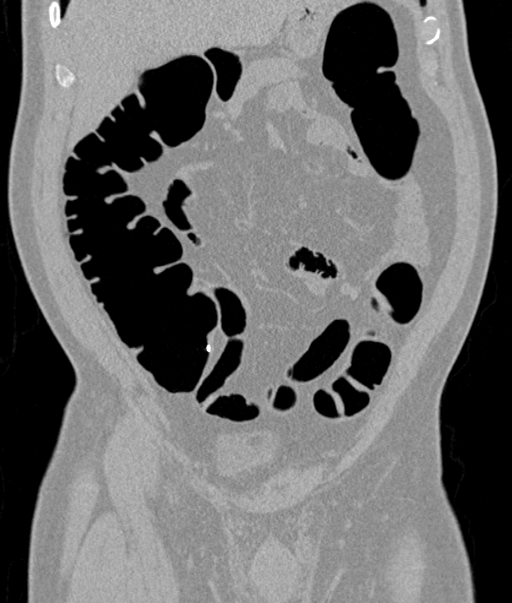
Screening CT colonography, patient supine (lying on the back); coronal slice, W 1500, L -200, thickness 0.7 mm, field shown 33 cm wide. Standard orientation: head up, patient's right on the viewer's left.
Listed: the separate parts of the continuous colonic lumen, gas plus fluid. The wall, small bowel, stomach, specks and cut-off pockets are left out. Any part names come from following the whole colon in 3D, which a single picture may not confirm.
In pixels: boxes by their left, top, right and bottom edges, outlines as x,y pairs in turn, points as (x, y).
7 separate pieces of colon lumen.
Stretch from the hepatic flexure to the cecum, on the patient's right, at outline (183,56,202,59,212,74,200,128,172,146,152,129,148,135,161,148,155,160,139,156,142,166,133,171,113,161,95,169,101,175,114,170,126,186,104,196,107,205,125,196,143,203,127,229,149,216,159,224,153,235,166,228,180,244,179,258,154,266,154,274,186,265,191,280,185,293,201,293,214,305,216,321,205,335,207,356,196,383,188,391,170,391,138,361,144,346,122,340,92,291,101,278,87,278,81,267,92,255,76,259,70,237,84,230,69,231,68,221,78,214,67,215,67,201,78,196,65,193,64,175,70,157,81,160,74,150,83,138,94,134,105,141,97,130,105,118,116,122,112,112,125,111,125,98,134,94,139,107,146,107,140,91,144,72): 4.8 cm wide, no fluid. Sigmoid colon, near the midline, at (l=274, t=386, r=294, b=408): 1.2 cm wide, gas-filled, no fluid. Sigmoid colon, on the patient's left, at (l=314, t=390, r=337, b=417): 1.2 cm wide, no fluid. Left colic (splenic) flexure running into the transverse colon, on the patient's left, at outline (364,2,380,7,390,18,397,57,392,65,379,65,375,71,393,72,393,82,418,130,410,164,398,178,385,177,373,166,352,122,354,108,343,101,334,82,323,71,332,22,340,12): 4.2 cm wide, gas only. Sigmoid colon near the descending colon, on the patient's left, at outline (341,377,348,382,356,391,365,392,368,397,366,405,352,414,345,413,345,404,342,397,340,393,333,388,334,382): 1.3 cm wide, gas-filled, no fluid. Junction of the sigmoid and descending colon, on the patient's left, at (l=348, t=341, r=390, b=389): 2.4 cm wide, filled with gas. Descending colon, on the patient's left, at (l=376, t=262, r=421, b=323): 2.5 cm wide, no fluid.